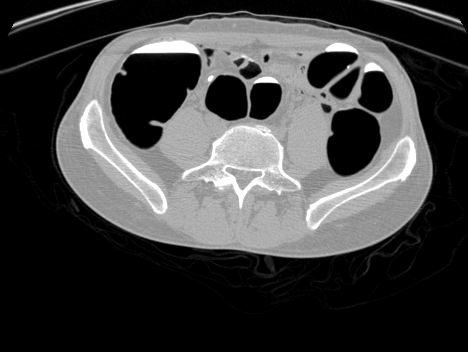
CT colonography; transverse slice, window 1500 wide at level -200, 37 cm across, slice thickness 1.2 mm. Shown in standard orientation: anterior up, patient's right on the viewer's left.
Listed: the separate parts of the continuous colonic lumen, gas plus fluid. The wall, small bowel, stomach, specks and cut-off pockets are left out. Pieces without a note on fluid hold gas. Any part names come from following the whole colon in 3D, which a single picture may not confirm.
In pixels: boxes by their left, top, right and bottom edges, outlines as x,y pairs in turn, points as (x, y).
Patient prone (face down): fluid settles along the front wall.
Height: about 2 cm below the iliac crests. Colon lumen: 7 pieces.
1. Ascending colon near the cecum, on the patient's right: (l=111, t=41, r=200, b=147); 4.8 cm wide; about 10% fluid, tagged bright, near 1310 HU, up to 12 mm deep, fluid at (l=133, t=41, r=197, b=55).
2. Sigmoid colon, near the midline: (l=206, t=76, r=246, b=119); 3.0 cm wide.
3. Sigmoid colon, near the midline: (l=250, t=83, r=280, b=118); 2.3 cm wide; gas-filled; some tagged residue lies along the wall.
4. Sigmoid colon, on the patient's left: outline (335,43,349,45,354,48,356,50,356,58,321,87,317,87,311,84,308,78,310,63,322,54,327,47); 2.1 cm wide; fluid fills about 20%, contrast-tagged, about 1220 HU, up to 9 mm deep, fluid at (l=323, t=43, r=356, b=54).
5. Junction of the sigmoid and descending colon, on the patient's left: (l=327, t=109, r=379, b=174); 3.6 cm wide.
6. Sigmoid colon, on the patient's left: outline (356,69,358,69,357,76,348,94,344,97,338,97,333,94,330,89,341,79); 1.2 cm wide.
7. Sigmoid colon, on the patient's left: (l=359, t=63, r=391, b=111); 2.3 cm wide; about 10% fluid, contrast-tagged, about 1200 HU, up to 9 mm deep, fluid at (l=365, t=63, r=382, b=73).